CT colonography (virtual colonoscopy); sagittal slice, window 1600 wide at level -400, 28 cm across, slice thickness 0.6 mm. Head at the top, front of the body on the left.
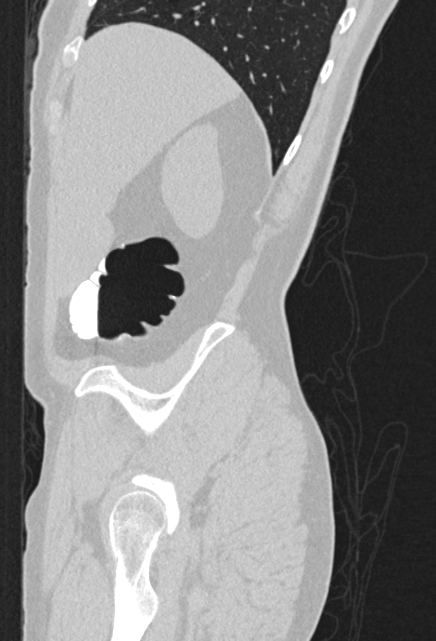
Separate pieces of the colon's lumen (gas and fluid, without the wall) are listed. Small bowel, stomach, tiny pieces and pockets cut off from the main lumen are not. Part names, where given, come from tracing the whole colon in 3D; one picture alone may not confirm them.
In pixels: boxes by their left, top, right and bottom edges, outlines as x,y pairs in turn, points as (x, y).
The fluid lies against the anterior wall of the bowel, so the patient is prone (lying on the front).
The plane lies 9 cm right of the midline. Colon lumen: one piece.
1. Ascending colon near the cecum: (l=70, t=237, r=183, b=338); 4.6 cm wide; fluid fills about 20%, tagged bright, near 970 HU, up to 24 mm deep, fluid at (l=70, t=257, r=107, b=336).